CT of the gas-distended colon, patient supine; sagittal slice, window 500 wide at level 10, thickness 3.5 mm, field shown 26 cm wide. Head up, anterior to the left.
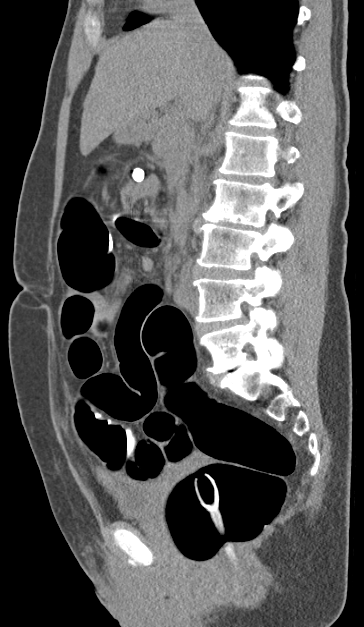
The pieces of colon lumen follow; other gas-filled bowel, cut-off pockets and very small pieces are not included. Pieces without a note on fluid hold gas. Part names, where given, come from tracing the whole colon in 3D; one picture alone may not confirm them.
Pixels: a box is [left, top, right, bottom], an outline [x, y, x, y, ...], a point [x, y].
The plane lies 2 cm right of the midline. Colon lumen: 6 pieces.
| Part | Place | Width | Content |
| --- | --- | --- | --- |
| transverse colon | [58, 201, 113, 290] | 3.3 cm | a little fluid, tagged bright, near 1110 HU, up to 4 mm deep, fluid at [107, 239, 112, 248] |
| sigmoid colon | outline [80, 404, 87, 407, 95, 421, 106, 422, 107, 426, 119, 426, 121, 430, 128, 430, 131, 433, 132, 447, 128, 453, 123, 455, 116, 467, 110, 466, 110, 461, 104, 460, 81, 436, 76, 423, 77, 407] | 2.5 cm | fluid fills about 10%, tagged (720 HU), up to 8 mm deep, fluid at [123, 430, 133, 453] |
| sigmoid colon | [143, 307, 194, 383] | 2.9 cm | gas |
| upper rectum or lowest sigmoid colon | outline [187, 384, 214, 405, 236, 409, 270, 427, 296, 456, 292, 470, 286, 474, 271, 472, 215, 457, 201, 449, 184, 416, 168, 404, 170, 393] | 3.6 cm | almost all gas |
| rectum | outline [191, 476, 192, 490, 198, 505, 207, 512, 214, 530, 223, 537, 211, 555, 200, 559, 191, 557, 182, 550, 168, 518, 169, 502, 174, 491] | 2.8 cm | gas, with bright residue at its wall |
| rectum near the sigmoid colon | outline [212, 465, 244, 469, 278, 478, 283, 483, 283, 497, 276, 513, 250, 538, 225, 538, 227, 529, 220, 508, 219, 486, 208, 472] | 3.9 cm | gas-filled; some tagged residue lies along the wall |